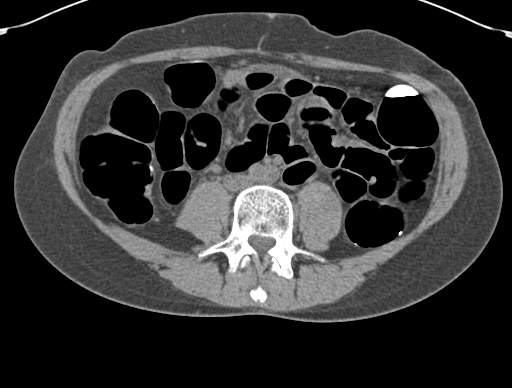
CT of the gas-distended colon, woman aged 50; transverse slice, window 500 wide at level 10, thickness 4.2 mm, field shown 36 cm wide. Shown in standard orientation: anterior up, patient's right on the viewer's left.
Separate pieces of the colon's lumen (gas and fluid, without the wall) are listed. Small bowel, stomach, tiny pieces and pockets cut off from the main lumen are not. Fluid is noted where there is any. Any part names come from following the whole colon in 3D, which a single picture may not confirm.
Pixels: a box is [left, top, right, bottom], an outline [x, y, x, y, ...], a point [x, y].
The fluid lies against the anterior wall of the bowel, so the patient is prone (face down).
Level: about 1 cm above the iliac crests. Colon lumen: 5 pieces.
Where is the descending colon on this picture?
On the patient's left, [347, 202, 400, 245], 2.6 cm wide.
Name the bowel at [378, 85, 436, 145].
Transverse colon, 3.5 cm wide, fluid fills about 10%, contrast-tagged, about 1560 HU, up to 11 mm deep, fluid at [386, 85, 417, 99].
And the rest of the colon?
Cecum near the ascending colon, on the patient's right, [81, 135, 151, 222], 2.6 cm wide, gas-filled; some tagged residue lies along the wall.
Cecum, on the patient's right, [112, 91, 157, 140], 2.9 cm wide.
Transverse colon, on the patient's right, [165, 64, 214, 105], 2.5 cm wide.
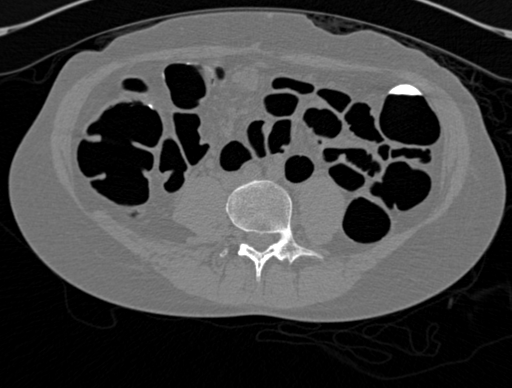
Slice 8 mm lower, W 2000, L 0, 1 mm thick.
The open lumen of the colon shows in 6 places.
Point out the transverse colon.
On the patient's right, [165, 64, 204, 108], 2.4 cm wide; on the patient's left, [380, 84, 439, 144], 3.5 cm wide, 10% of it is fluid, contrast-tagged, about 1690 HU, up to 8 mm deep, fluid at [389, 84, 421, 95].
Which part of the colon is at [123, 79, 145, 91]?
Cecum, 0.8 cm wide.
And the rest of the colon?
Cecum near the ascending colon, on the patient's right, [78, 102, 161, 204], 2.7 cm wide.
Descending colon near the sigmoid colon, on the patient's left, [343, 198, 389, 242], 2.8 cm wide.
Sigmoid-descending junction, on the patient's left, [371, 162, 430, 209], 2.6 cm wide.
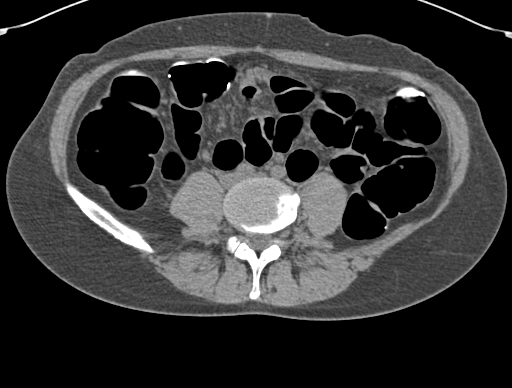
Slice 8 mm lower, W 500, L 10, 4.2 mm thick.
Colon lumen: 8 pieces.
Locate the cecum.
On the patient's right, [78, 99, 162, 188], 3.9 cm wide; on the patient's right, [113, 77, 157, 105], 1.7 cm wide; cecum near the ascending colon, on the patient's right, [113, 189, 144, 207], 1.2 cm wide.
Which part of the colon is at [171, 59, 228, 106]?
Transverse colon, 2.1 cm wide, under 5% fluid, tagged (240 HU), up to 4 mm deep, fluid at [204, 59, 214, 64].
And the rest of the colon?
Sigmoid-descending junction, on the patient's left, [343, 195, 384, 237], 2.2 cm wide.
Sigmoid-descending junction, on the patient's left, outline [405, 159, 426, 159, 431, 162, 431, 187, 425, 197, 415, 201, 411, 207, 402, 211, 398, 209, 394, 215, 388, 216, 362, 188, 367, 180, 376, 177, 385, 169, 393, 167, 403, 171, 406, 165, 401, 161], 2.9 cm wide.
Transverse colon, on the patient's left, [385, 114, 394, 134], 0.5 cm wide.
Transverse colon, on the patient's left, [398, 102, 439, 142], 2.1 cm wide.